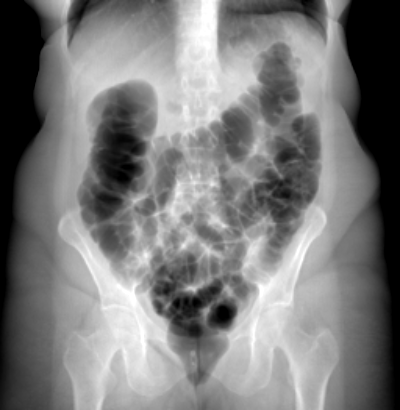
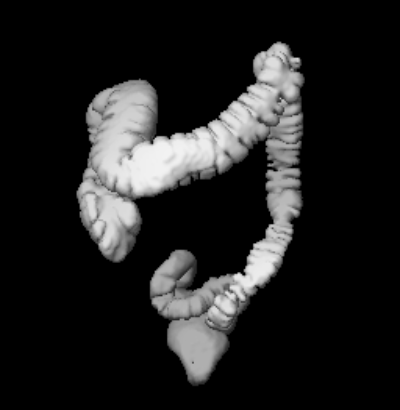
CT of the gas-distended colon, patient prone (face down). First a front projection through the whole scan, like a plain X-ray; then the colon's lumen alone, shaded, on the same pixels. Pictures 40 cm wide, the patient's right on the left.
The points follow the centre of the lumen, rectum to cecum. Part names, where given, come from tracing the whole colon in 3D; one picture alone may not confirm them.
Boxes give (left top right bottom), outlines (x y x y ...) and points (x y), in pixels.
Rectum: (199 375), (208 338), (221 308), (209 300).
Upper rectum or lowest sigmoid colon: (209 300), (177 294), (189 264).
Sigmoid colon: (189 264), (165 276), (166 308), (199 304), (230 284), (234 308), (221 317), (235 295), (261 266).
Junction of the sigmoid and descending colon: (261 266), (274 242), (283 214), (281 199).
Descending colon: (281 199), (281 162), (283 126), (277 90), (276 71).
Splenic flexure: (276 71), (283 62), (268 97).
Transverse colon: (268 97), (239 124), (210 149), (173 161), (140 179), (117 159), (130 126), (134 118).
Right colic (hepatic) flexure: (134 118), (126 100), (113 121).
Ascending colon: (113 121), (116 159), (111 177).
Cecum-ascending junction: (111 177), (102 200).
Cecum: (102 200), (111 230).
The colon measures 129 cm along its middle. Gas 1,230 mL, fluid 30 mL. The largest share of the fluid, 20 mL, is in the transverse colon. The lumen is widest in the transverse colon (3.7 cm). The splenic flexure is 14 cm and the hepatic flexure 9 cm above the iliac crests.